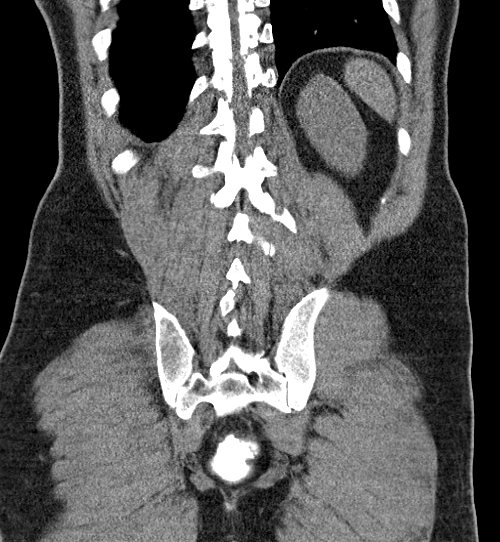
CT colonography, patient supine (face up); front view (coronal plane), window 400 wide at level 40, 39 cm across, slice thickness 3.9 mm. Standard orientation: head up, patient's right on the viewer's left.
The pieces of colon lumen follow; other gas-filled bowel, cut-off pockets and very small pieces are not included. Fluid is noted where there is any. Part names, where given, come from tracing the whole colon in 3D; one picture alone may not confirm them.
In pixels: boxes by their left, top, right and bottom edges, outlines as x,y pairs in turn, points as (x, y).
One piece of colon lumen.
Rectum, near the midline, at (l=215, t=437, r=249, b=479): 2.1 cm wide, fluid-filled, almost no gas, tagged bright, near 1360 HU.